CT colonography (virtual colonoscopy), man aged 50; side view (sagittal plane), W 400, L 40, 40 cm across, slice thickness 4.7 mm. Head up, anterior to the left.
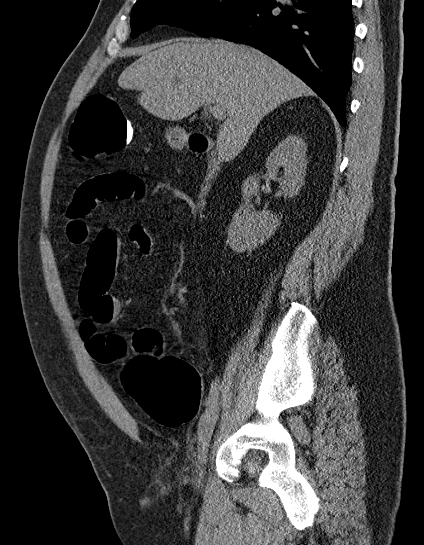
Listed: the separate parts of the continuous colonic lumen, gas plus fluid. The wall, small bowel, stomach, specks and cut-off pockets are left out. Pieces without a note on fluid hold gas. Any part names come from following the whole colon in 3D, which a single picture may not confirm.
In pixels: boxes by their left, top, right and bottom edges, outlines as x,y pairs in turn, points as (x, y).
Patient supine: fluid settles along the back wall.
The plane lies 7 cm right of the midline. Colon lumen: 2 pieces.
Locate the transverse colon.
(l=70, t=96, r=131, b=155), 4.4 cm wide, about 5% fluid, contrast-tagged, about 920 HU, up to 7 mm deep, fluid at (l=125, t=122, r=131, b=142).
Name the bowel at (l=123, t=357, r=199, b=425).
Cecum, 5.6 cm wide.